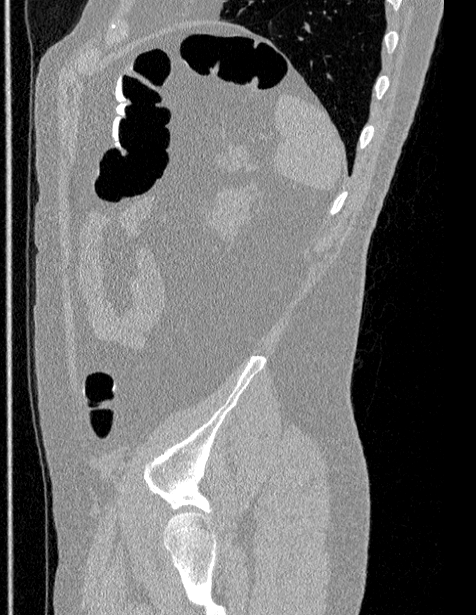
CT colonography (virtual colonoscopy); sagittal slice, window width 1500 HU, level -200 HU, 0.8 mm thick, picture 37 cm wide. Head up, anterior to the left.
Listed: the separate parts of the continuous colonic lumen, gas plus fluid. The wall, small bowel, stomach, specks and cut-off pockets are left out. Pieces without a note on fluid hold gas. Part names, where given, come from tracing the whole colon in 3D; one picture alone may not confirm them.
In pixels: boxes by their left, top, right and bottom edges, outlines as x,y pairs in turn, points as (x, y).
The fluid lies against the anterior wall of the bowel, so the patient is prone (lying on the front).
The plane lies 10 cm left of the midline. Colon lumen: 5 pieces.
Sigmoid-descending junction at (l=86, t=372, r=112, b=406): 1.9 cm wide, gas-filled; some tagged residue lies along the wall. Sigmoid colon at (l=91, t=409, r=112, b=436): 1.6 cm wide. Transverse colon at outline (125,75,156,92,160,101,154,105,169,112,164,125,169,135,164,149,168,160,149,188,109,201,98,195,95,183,101,171,100,162,108,150,115,148,124,158,129,154,116,144,113,136,115,118,120,115,117,106,121,103,116,88,119,77): 3.8 cm wide, about 10% fluid, contrast-tagged, about 1010 HU, fluid at outline (120,76,123,76,123,94,125,98,129,99,130,101,127,103,128,105,125,106,126,108,124,112,126,117,122,117,119,123,118,137,121,146,118,146,113,136,113,125,115,118,120,115,117,112,117,106,121,102,118,100,116,96,116,88). Transverse colon near the splenic flexure at (l=134, t=49, r=169, b=85): 2.3 cm wide. Descending colon running into the splenic flexure at (l=181, t=35, r=286, b=88): 3.1 cm wide.